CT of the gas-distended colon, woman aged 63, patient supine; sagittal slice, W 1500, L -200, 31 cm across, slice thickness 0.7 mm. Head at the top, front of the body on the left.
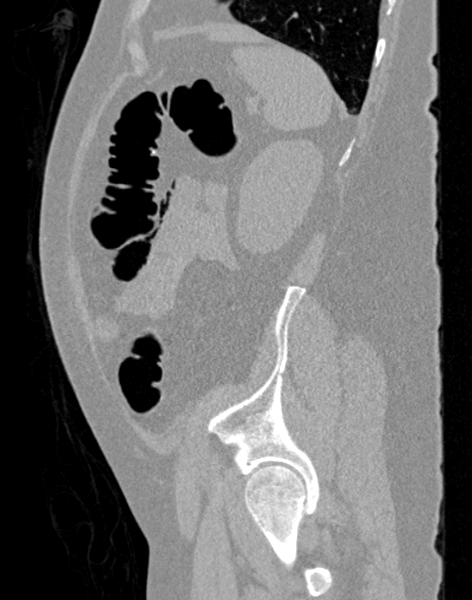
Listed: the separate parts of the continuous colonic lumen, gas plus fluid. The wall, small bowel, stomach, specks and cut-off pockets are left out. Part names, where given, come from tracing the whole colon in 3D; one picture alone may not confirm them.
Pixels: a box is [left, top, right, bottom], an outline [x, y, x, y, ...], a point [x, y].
The plane lies 9 cm left of the midline. Colon lumen: 3 pieces.
Left colic (splenic) flexure running into the transverse colon at outline [144, 92, 154, 94, 161, 112, 153, 112, 160, 121, 153, 140, 156, 147, 147, 148, 151, 157, 157, 157, 158, 174, 144, 180, 151, 187, 140, 188, 152, 193, 151, 200, 156, 205, 155, 212, 146, 215, 152, 226, 128, 237, 119, 246, 107, 248, 94, 235, 91, 223, 101, 213, 117, 212, 102, 203, 104, 198, 116, 199, 106, 192, 108, 187, 132, 187, 129, 183, 109, 181, 112, 172, 119, 171, 109, 163, 110, 158, 117, 156, 110, 152, 110, 147, 116, 145, 111, 136, 117, 134, 115, 125, 122, 110]: 2.6 cm wide, no fluid. Sigmoid colon near the descending colon at [119, 336, 161, 411]: 2.1 cm wide, filled with gas. Descending colon running into the left colic (splenic) flexure at [170, 80, 234, 155]: 2.8 cm wide, gas-filled, no fluid.